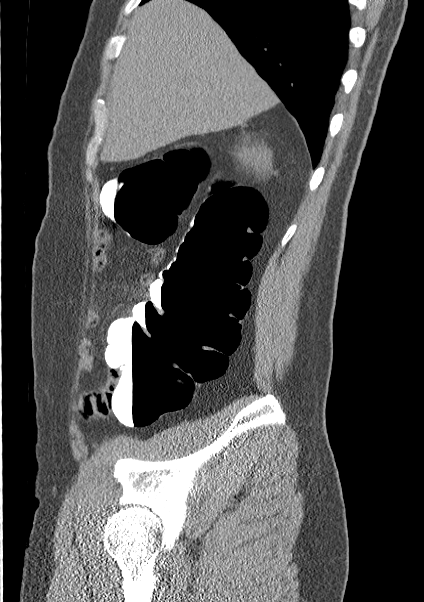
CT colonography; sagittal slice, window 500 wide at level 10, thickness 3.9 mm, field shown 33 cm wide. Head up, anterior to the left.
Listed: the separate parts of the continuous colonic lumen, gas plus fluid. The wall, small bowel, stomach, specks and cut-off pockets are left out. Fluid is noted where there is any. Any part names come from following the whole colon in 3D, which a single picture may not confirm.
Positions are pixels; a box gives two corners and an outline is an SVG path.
Position: prone (face down), as the fluid layers on the front side.
The plane lies 8 cm right of the midline. 3 separate pieces of colon lumen.
1. Transverse colon running into the hepatic flexure: outline M179 151L189 153L196 186L185 206L174 214L176 224L165 238L155 243L140 240L105 214L100 202L105 184L117 179L123 187L126 181L120 177L126 170L157 160L168 166L164 156Z; 4.7 cm wide; about 10% fluid, tagged (720 HU), up to 17 mm deep, fluid at x1=100 y1=179 x2=121 y2=220.
2. Ascending colon running into the cecum: outline M235 187L255 191L266 210L262 229L244 228L261 240L250 258L239 259L250 264L248 281L234 282L249 293L247 308L241 317L226 313L236 320L229 324L240 327L239 341L230 353L200 345L227 359L220 375L201 381L168 355V365L191 380H174L191 392L189 400L147 424L127 425L112 407L122 370L105 358L109 328L135 324L153 338L147 326L128 319L133 308L150 302L160 317L166 314L152 301L150 286L176 262V250L203 204Z; 5.7 cm wide; fluid fills about 15%, tagged bright, near 840 HU, up to 23 mm deep, fluid at x1=150 y1=276 x2=165 y2=307, x1=128 y1=302 x2=147 y2=326 and x1=105 y1=324 x2=134 y2=425.
3. Hepatic flexure: x1=193 y1=151 x2=207 y2=177; 0.9 cm wide.